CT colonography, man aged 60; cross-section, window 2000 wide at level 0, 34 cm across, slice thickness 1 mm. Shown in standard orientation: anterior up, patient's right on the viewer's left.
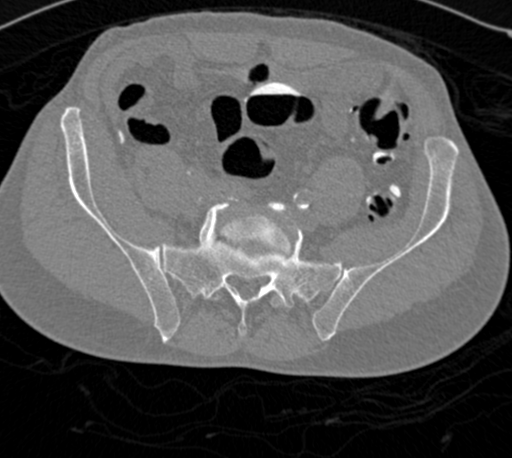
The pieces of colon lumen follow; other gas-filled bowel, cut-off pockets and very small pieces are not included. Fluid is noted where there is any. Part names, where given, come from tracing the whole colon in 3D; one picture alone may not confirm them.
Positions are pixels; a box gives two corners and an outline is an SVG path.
Position: prone (lying on the front), as the fluid layers on the front side.
Height: about 5 cm below the top of the iliac crests. Colon lumen: 4 pieces.
Sigmoid colon, near the midline, at x1=223 y1=138 x2=273 y2=177: 2.2 cm wide. Sigmoid colon, near the midline, at x1=247 y1=83 x2=312 y2=124: 2.7 cm wide, fluid fills about 25%, tagged bright, near 920 HU, up to 10 mm deep, fluid at x1=253 y1=83 x2=302 y2=97. Sigmoid colon, on the patient's left, at outline M373 99L378 100V102L371 116L372 120H381L392 111L396 113L398 128L394 141L395 144L392 147H380L378 145V137L371 132L368 133L361 124V109L368 101Z: 1.5 cm wide. Sigmoid-descending junction, on the patient's left, at x1=370 y1=196 x2=387 y2=214: 0.6 cm wide.